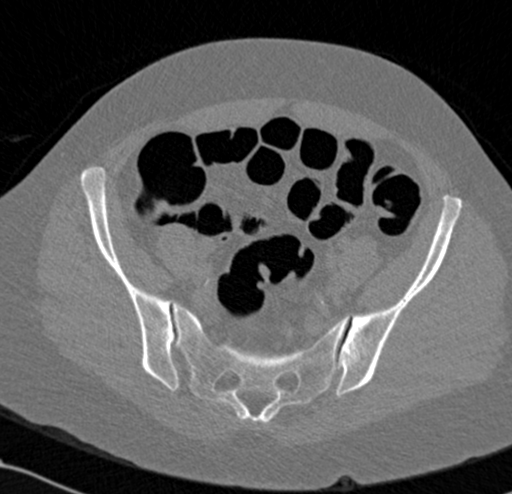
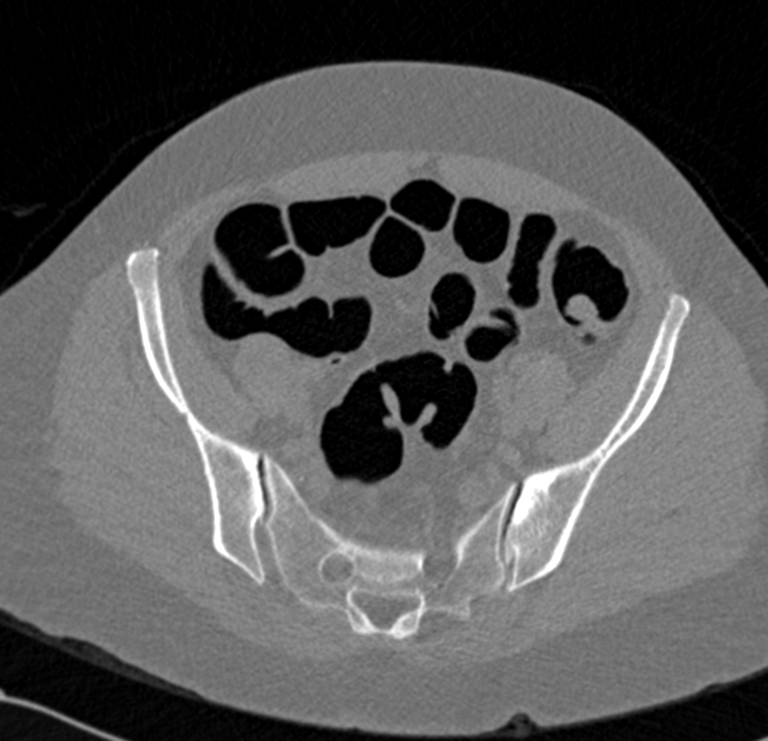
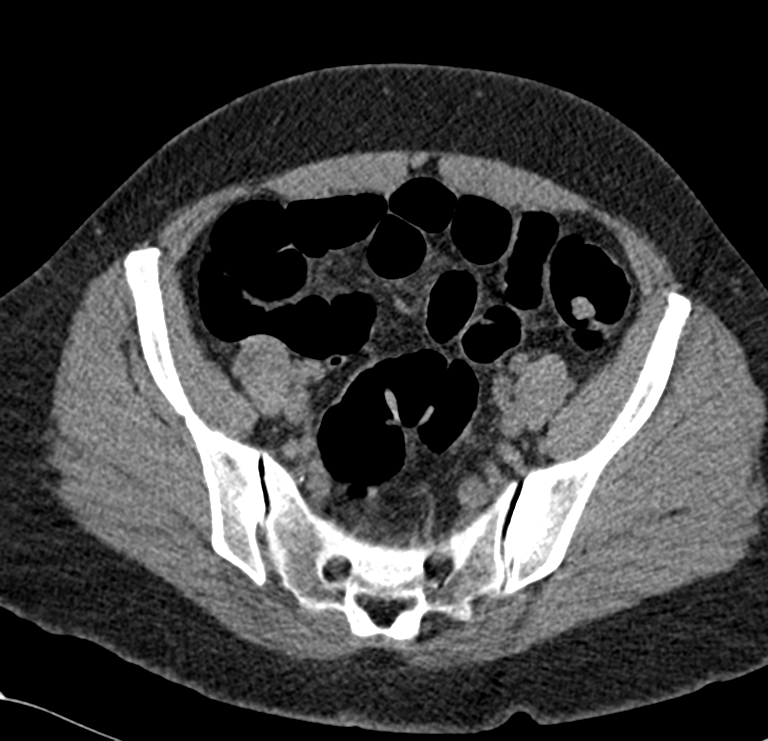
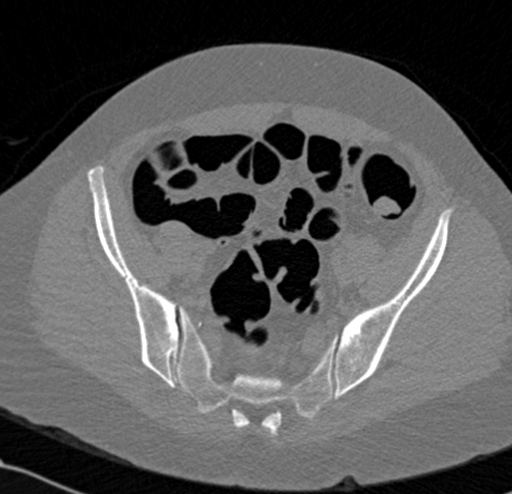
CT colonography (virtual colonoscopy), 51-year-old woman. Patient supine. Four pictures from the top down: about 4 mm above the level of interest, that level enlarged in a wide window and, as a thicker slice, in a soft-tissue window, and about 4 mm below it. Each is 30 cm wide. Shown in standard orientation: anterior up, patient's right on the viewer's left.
Level: about 6 cm below the top of the iliac crests.
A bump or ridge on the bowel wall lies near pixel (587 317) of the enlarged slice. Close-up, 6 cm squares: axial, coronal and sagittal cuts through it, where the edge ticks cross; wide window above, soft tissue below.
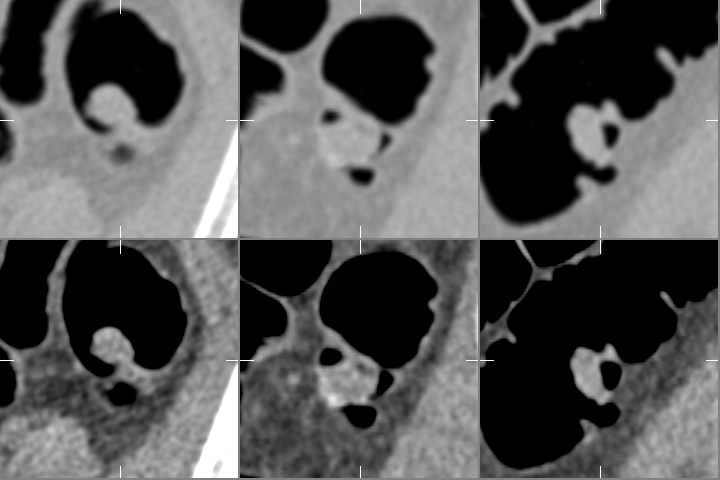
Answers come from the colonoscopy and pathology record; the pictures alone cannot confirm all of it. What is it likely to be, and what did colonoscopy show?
A polyp; the trial's record marks one at this level. Recorded size 18 mm, sigmoid colon.
Pathology: tubulovillous adenoma.
The size was measured at colonoscopy. By the record this matches C-RADS (2023) C3.